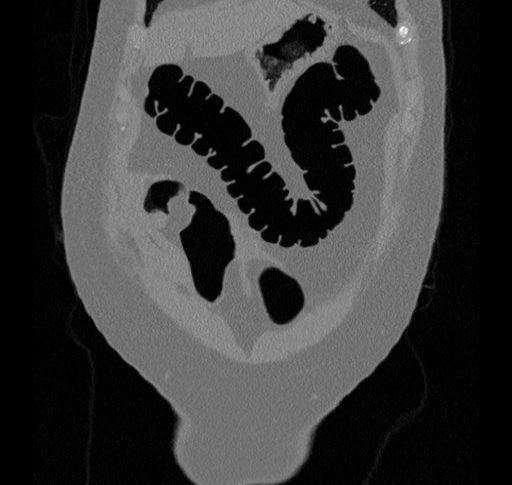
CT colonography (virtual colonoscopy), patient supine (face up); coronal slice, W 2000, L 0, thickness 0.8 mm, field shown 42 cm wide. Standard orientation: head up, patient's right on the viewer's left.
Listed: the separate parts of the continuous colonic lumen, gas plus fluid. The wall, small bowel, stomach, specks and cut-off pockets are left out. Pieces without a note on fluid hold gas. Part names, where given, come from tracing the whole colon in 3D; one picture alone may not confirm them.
Pixels: a box is [left, top, right, bottom], an outline [x, y, x, y, ...], a point [x, y].
The open lumen of the colon shows in 2 places.
| Part | Side | Place | Width |
| --- | --- | --- | --- |
| transverse colon near the hepatic flexure | across the midline | outline [341, 46, 352, 47, 367, 62, 379, 92, 369, 99, 368, 111, 355, 108, 351, 119, 344, 117, 341, 103, 338, 120, 327, 107, 319, 117, 342, 134, 343, 140, 330, 146, 348, 148, 351, 160, 342, 165, 354, 169, 351, 203, 314, 244, 303, 246, 298, 238, 284, 246, 280, 233, 275, 242, 267, 241, 261, 233, 268, 224, 250, 225, 256, 209, 242, 211, 238, 200, 244, 195, 228, 190, 236, 180, 222, 179, 228, 166, 208, 162, 217, 151, 210, 146, 201, 154, 193, 148, 203, 135, 195, 131, 185, 144, 175, 137, 178, 122, 170, 135, 158, 127, 158, 117, 169, 109, 159, 111, 155, 99, 155, 114, 147, 112, 149, 81, 157, 67, 172, 64, 181, 70, 179, 83, 192, 78, 187, 97, 202, 82, 210, 91, 205, 100, 217, 96, 218, 112, 231, 108, 249, 128, 240, 146, 251, 141, 262, 146, 263, 158, 245, 172, 268, 163, 261, 179, 278, 175, 287, 190, 283, 199, 292, 200, 291, 215, 301, 199, 320, 216, 316, 202, 324, 212, 328, 207, 316, 195, 321, 192, 308, 186, 308, 170, 292, 156, 282, 109, 296, 81, 316, 63, 330, 64, 334, 77, 345, 79, 333, 60] | 3.5 cm |
| sigmoid colon | near the midline | [260, 268, 303, 323] | 3.0 cm |